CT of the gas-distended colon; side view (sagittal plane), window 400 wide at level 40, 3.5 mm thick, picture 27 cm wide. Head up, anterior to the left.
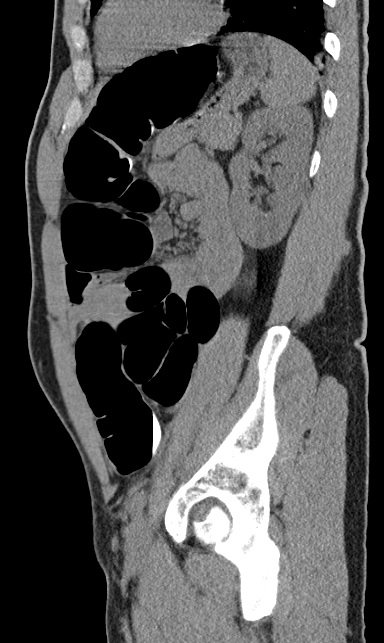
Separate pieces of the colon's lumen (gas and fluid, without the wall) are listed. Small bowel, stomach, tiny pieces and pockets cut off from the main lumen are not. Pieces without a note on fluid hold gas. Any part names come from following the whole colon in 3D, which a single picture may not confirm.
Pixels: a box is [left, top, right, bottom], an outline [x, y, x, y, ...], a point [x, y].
Position: supine (lying on the back), as the fluid layers on the back side.
The plane lies 6 cm left of the midline. Colon lumen: 5 pieces.
1. Transverse colon: [62, 205, 151, 270]; 3.6 cm wide.
2. Transverse colon: outline [82, 126, 113, 149, 119, 162, 125, 160, 128, 164, 126, 171, 110, 173, 104, 180, 109, 186, 130, 176, 130, 181, 114, 197, 81, 197, 67, 186, 66, 179, 71, 179, 74, 175, 65, 172, 65, 160, 70, 143]; 3.1 cm wide.
3. Sigmoid colon near the descending colon: outline [92, 324, 102, 324, 110, 331, 119, 349, 121, 375, 158, 424, 154, 452, 127, 472, 120, 471, 106, 446, 106, 440, 116, 432, 104, 436, 98, 425, 109, 413, 95, 413, 78, 376, 77, 343]; 3.1 cm wide; fluid fills about 5%, contrast-tagged, about 730 HU, up to 6 mm deep, fluid at [151, 417, 159, 453].
4. Transverse colon near the splenic flexure: outline [192, 47, 202, 49, 213, 59, 215, 72, 189, 112, 176, 115, 161, 126, 146, 116, 149, 133, 144, 139, 136, 139, 139, 147, 132, 153, 87, 123, 108, 83, 138, 71, 141, 67, 135, 65, 139, 61, 166, 53, 178, 57, 181, 51]; 4.4 cm wide.
5. Transverse colon: [120, 182, 156, 210]; 1.8 cm wide.